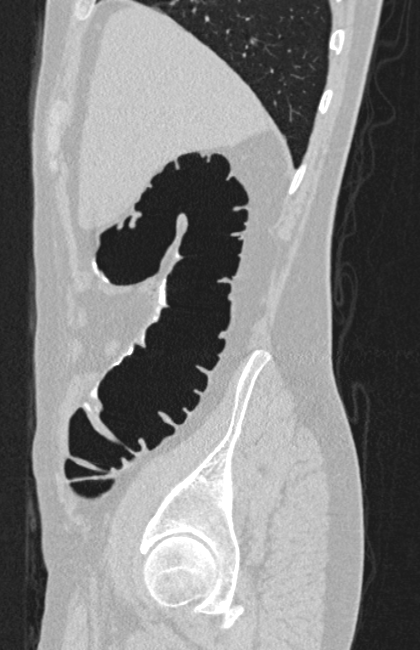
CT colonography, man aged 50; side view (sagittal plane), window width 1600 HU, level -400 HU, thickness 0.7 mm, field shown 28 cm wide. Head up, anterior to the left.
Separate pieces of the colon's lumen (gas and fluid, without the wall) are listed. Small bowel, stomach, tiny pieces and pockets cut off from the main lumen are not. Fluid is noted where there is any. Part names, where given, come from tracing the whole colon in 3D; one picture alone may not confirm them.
Boxes give (left top right bottom), outlines (x y x y ...) and points (x y), in pixels.
The fluid lies against the front wall of the bowel, so the patient is prone (face down).
The plane lies 11 cm right of the midline. The open lumen of the colon shows in 4 places.
1. Cecum near the ascending colon: outline (79 408 99 435 108 441 122 445 133 456 129 459 121 456 119 468 111 466 109 469 104 469 88 459 71 455 69 449 61 446 58 435 61 430 70 429 71 418 64 417 63 414 74 414); 2.2 cm wide; fluid fills about 10%, untagged (40 HU), up to 8 mm deep, fluid at (58 430 69 449).
2. Cecum: outline (67 459 71 460 80 467 98 471 99 473 105 473 80 475 68 478 65 472 65 463); 0.9 cm wide.
3. Cecum: (71 480 112 496); 1.1 cm wide.
4. Stretch from the transverse colon to the upper cecum or lowest ascending colon: outline (191 153 206 157 206 163 213 154 226 159 225 180 234 177 247 197 231 209 246 210 244 229 229 233 242 241 237 268 231 278 216 279 230 287 229 320 217 334 224 344 214 365 194 366 206 375 205 388 192 390 199 396 194 407 181 408 181 423 158 410 173 433 152 449 139 436 135 451 102 421 103 403 93 404 92 392 135 345 146 348 147 329 160 319 155 315 162 279 184 258 179 248 188 217 177 214 173 240 158 269 143 280 104 281 92 262 101 234 113 226 121 230 130 216 127 226 134 228 142 216 135 205 153 186 153 177 172 162 179 170 178 158); 4.5 cm wide; a little fluid, tagged (470 HU), fluid at (92 261 109 281), (155 278 167 317) and (92 384 100 404).